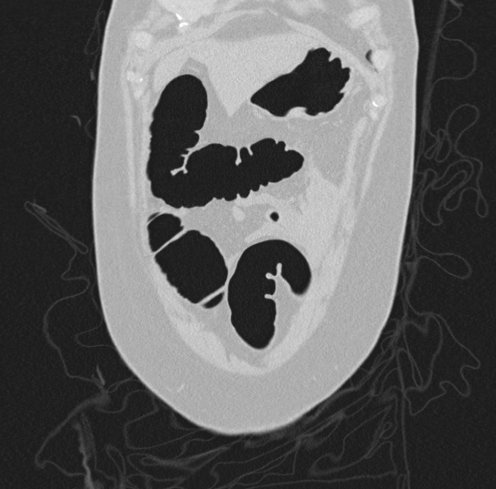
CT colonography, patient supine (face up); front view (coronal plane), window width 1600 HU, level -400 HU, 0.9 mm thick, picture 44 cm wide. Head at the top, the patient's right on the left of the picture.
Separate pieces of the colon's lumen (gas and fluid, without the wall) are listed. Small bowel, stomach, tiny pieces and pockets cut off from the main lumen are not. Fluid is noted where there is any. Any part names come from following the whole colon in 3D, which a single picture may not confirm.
In pixels: boxes by their left, top, right and bottom edges, outlines as x,y pairs in turn, points as (x, y).
5 separate pieces of colon lumen.
Transverse colon running into the hepatic flexure, across the midline, at outline (184,75,194,76,204,88,205,116,202,126,193,131,197,141,179,155,183,158,181,166,169,170,172,176,180,171,186,174,191,154,211,144,235,148,237,166,242,161,240,150,246,148,252,156,251,146,265,138,273,139,275,144,282,141,286,152,298,153,303,159,301,166,287,177,269,180,265,185,260,183,256,190,250,188,245,197,237,192,229,200,214,196,204,205,177,208,155,196,147,172,153,114,167,85): 4.2 cm wide. Cecum-ascending junction, on the patient's right, at outline (163,214,170,214,173,217,179,219,179,226,181,229,166,240,157,249,153,250,150,244,148,226,151,221): 2.2 cm wide. Cecum, on the patient's right, at outline (190,230,198,231,213,242,226,269,223,284,196,302,178,291,155,257): 5.0 cm wide. Cecum, on the patient's right, at (l=205, t=293, r=221, b=307): 0.6 cm wide. Sigmoid colon, near the midline, at outline (274,239,287,242,297,250,306,261,310,275,301,293,295,292,283,277,281,262,276,263,275,274,269,271,264,274,274,282,273,292,266,292,263,297,274,302,275,313,272,335,258,348,244,340,232,323,229,282,245,250): 3.6 cm wide.